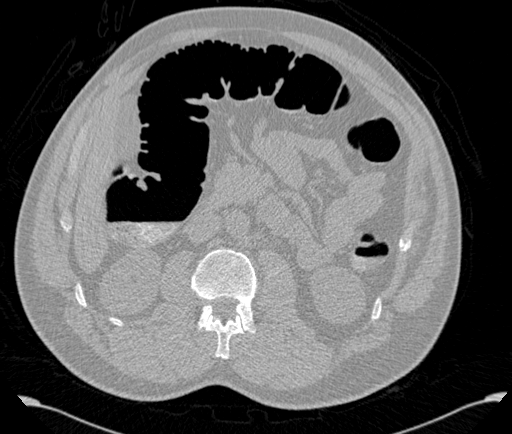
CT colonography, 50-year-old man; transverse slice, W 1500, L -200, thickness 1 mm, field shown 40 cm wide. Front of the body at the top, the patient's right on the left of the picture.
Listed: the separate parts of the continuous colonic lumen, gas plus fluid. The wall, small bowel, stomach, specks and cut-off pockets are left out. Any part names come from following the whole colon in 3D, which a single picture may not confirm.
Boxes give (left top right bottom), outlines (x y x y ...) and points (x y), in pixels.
Patient supine (lying on the back): fluid settles along the posterior wall.
Height: about 8 cm above the top of the iliac crests. Colon lumen: 4 pieces.
Transverse colon running into the hepatic flexure, across the midline, at outline (207 40 265 54 271 45 285 47 294 54 289 71 297 57 309 54 337 71 340 82 323 113 310 112 303 103 278 106 282 76 270 94 258 85 255 95 234 98 231 81 221 76 222 96 205 91 199 98 185 97 207 109 204 117 188 116 208 129 196 202 172 234 152 245 111 239 106 234 111 185 125 176 137 178 135 185 145 192 147 176 162 179 138 162 140 152 149 152 141 147 148 143 141 134 150 124 141 122 138 105 141 88 150 81 147 73 169 53 178 55 179 49): 4.6 cm wide, about 10% fluid, about 120 HU, up to 21 mm deep, fluid at (106 220 180 246). Transverse colon, on the patient's left, at (335 86 348 108): 0.7 cm wide, no fluid. Transverse colon, on the patient's left, at (348 118 399 161): 2.9 cm wide, gas only. Descending colon, on the patient's left, at outline (381 243 386 246 387 252 382 255 383 260 377 266 370 266 366 264 361 259 362 256 356 253 358 248 369 248 371 246): 1.5 cm wide, fluid fills about 45%, not tagged, about 40 HU, up to 9 mm deep, fluid at (361 255 383 266).